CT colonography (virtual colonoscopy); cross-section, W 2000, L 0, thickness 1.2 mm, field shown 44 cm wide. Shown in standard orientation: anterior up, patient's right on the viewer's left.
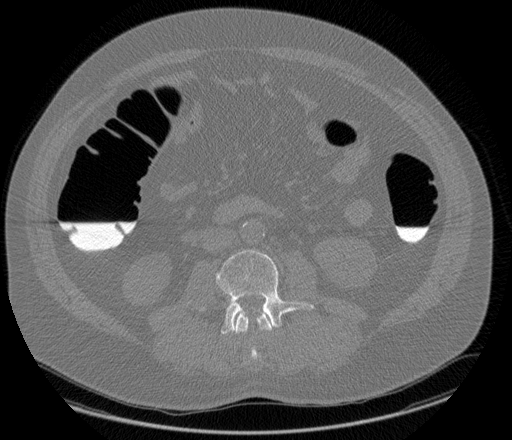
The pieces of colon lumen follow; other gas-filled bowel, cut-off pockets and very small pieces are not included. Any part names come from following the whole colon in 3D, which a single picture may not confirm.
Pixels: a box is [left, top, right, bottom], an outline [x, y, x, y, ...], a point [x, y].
Position: supine (face up), as the fluid layers on the back side.
The slice lies about 4 cm above the top of the iliac crests. The open lumen of the colon shows in 5 places.
1. Colonic loop, on the patient's right: outline [111, 119, 156, 151, 152, 157, 147, 156, 150, 162, 146, 172, 135, 182, 140, 198, 132, 202, 137, 214, 131, 231, 114, 247, 84, 251, 72, 243, 61, 225, 59, 200, 78, 149, 83, 146, 93, 155, 100, 153, 87, 143, 93, 134, 104, 129, 118, 139, 123, 138, 106, 125]; 6.3 cm wide; fluid fills about 20%, contrast-tagged, about 930 HU, up to 28 mm deep, fluid at [61, 219, 134, 251].
2. Colonic loop, on the patient's right: outline [139, 90, 145, 91, 154, 99, 167, 119, 169, 127, 160, 144, 117, 116, 120, 103, 126, 99, 131, 100, 132, 95]; 2.9 cm wide; filled with gas.
3. Colonic loop, on the patient's right: [157, 88, 179, 113]; 1.5 cm wide; gas only.
4. Colonic loop, on the patient's left: [326, 121, 355, 145]; 1.9 cm wide; no fluid.
5. Colonic loop, on the patient's left: [386, 154, 436, 243]; 3.6 cm wide; about 15% fluid, tagged (980 HU), up to 17 mm deep, fluid at [396, 224, 427, 243].
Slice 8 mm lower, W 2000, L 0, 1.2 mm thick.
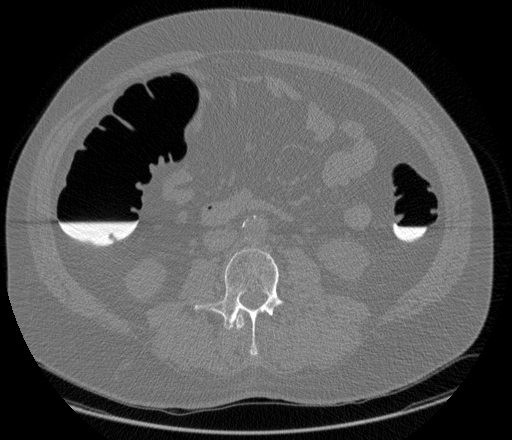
Colon lumen: 2 pieces.
1. Colonic loop, on the patient's right: outline [177, 73, 195, 85, 198, 98, 182, 132, 185, 153, 174, 160, 168, 151, 167, 161, 160, 154, 156, 163, 147, 165, 151, 176, 148, 181, 134, 183, 141, 191, 141, 205, 129, 208, 137, 218, 126, 237, 104, 246, 72, 238, 64, 232, 57, 212, 76, 152, 87, 149, 84, 142, 93, 129, 107, 129, 100, 124, 106, 116, 134, 131, 127, 120, 114, 112, 116, 101, 135, 84, 141, 84, 154, 99, 147, 83]; 6.1 cm wide; fluid fills about 10%, tagged bright, near 880 HU, up to 24 mm deep, fluid at [60, 219, 136, 246].
2. Colonic loop, on the patient's left: [394, 164, 436, 243]; 2.6 cm wide; 20% of it is fluid, tagged (940 HU), up to 17 mm deep, fluid at [395, 224, 426, 243].
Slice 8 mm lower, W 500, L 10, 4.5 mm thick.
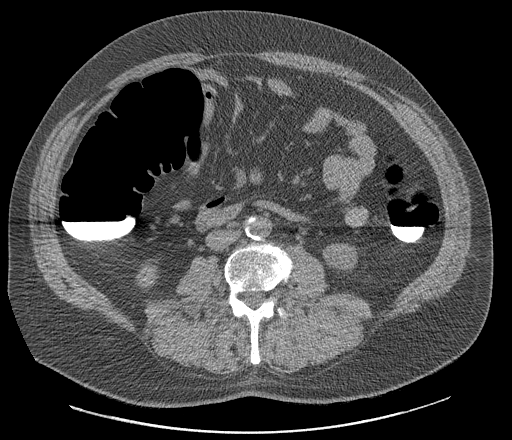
Colon lumen: 2 pieces.
1. Colonic loop, on the patient's right: outline [172, 69, 191, 73, 199, 85, 197, 148, 189, 151, 192, 132, 185, 133, 181, 137, 183, 159, 178, 167, 170, 160, 167, 170, 162, 161, 157, 163, 157, 173, 145, 168, 152, 184, 146, 190, 134, 184, 130, 187, 141, 198, 128, 232, 108, 240, 74, 237, 63, 223, 60, 203, 62, 198, 71, 198, 62, 186, 81, 144, 102, 114, 120, 119, 112, 105, 126, 87, 137, 83, 144, 90, 145, 79]; 5.8 cm wide; about 10% fluid, contrast-tagged, about 850 HU, up to 24 mm deep, fluid at [63, 213, 133, 240].
2. Colonic loop, on the patient's left: outline [394, 202, 399, 202, 402, 205, 397, 210, 398, 211, 394, 213, 396, 217, 411, 214, 421, 205, 434, 205, 437, 211, 436, 219, 432, 222, 425, 221, 420, 223, 423, 229, 420, 236, 415, 241, 403, 241, 393, 233, 391, 227, 395, 220, 391, 217, 389, 208]; 2.4 cm wide; 40% of it is fluid, contrast-tagged, about 1000 HU, up to 16 mm deep, fluid at [391, 224, 423, 242].